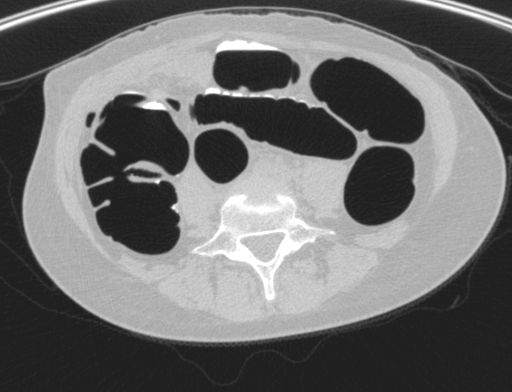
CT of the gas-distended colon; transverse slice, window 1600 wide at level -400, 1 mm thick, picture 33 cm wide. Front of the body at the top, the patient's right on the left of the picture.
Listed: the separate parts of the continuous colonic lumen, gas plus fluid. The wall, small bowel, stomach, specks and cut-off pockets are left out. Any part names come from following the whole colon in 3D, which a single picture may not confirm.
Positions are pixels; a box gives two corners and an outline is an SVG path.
Position: prone (lying on the front), as the fluid layers on the anterior side.
Level: at the top of the iliac crests. Colon lumen: 6 pieces.
1. Upper cecum or lowest ascending colon, on the patient's right: outline M126 93L142 97L131 104L140 109L149 102L161 104L187 143L185 164L174 174L147 159L131 162L122 169L157 174L130 172L125 177L131 183L167 182L173 188L176 199L169 208L178 216V236L168 250L159 253L135 250L102 230L97 212L111 201L106 198L94 205L89 189L114 177L107 175L87 184L83 174L82 154L90 145L110 156L116 154L95 135L105 121L106 117H101L105 107Z; 4.0 cm wide; a little fluid, tagged (1460 HU), up to 6 mm deep, fluid at x1=144 y1=102 x2=163 y2=110.
2. Sigmoid colon, across the midline: outline M208 88L222 90L231 98L237 93L242 98L254 95L275 101L288 99L308 109L321 108L351 132L355 148L343 158L305 154L265 139L251 138L231 121L199 122L192 112L197 97Z; 3.0 cm wide; a little fluid, tagged (500 HU), up to 6 mm deep, fluid at x1=201 y1=88 x2=227 y2=96.
3. Sigmoid colon, on the patient's right: x1=195 y1=130 x2=247 y2=182; 3.1 cm wide; gas only.
4. Transverse colon, near the midline: x1=214 y1=41 x2=298 y2=90; 2.9 cm wide; 15% of it is fluid, tagged bright, near 640 HU, up to 8 mm deep, fluid at x1=215 y1=41 x2=279 y2=53.
5. Transverse colon, on the patient's left: outline M344 58L379 69L417 100L423 126L414 140L374 138L367 128H355L317 97L311 85L314 72L328 60Z; 3.9 cm wide; filled with gas.
6. Descending colon near the sigmoid colon, on the patient's left: x1=344 y1=147 x2=413 y2=224; 4.2 cm wide; no fluid.